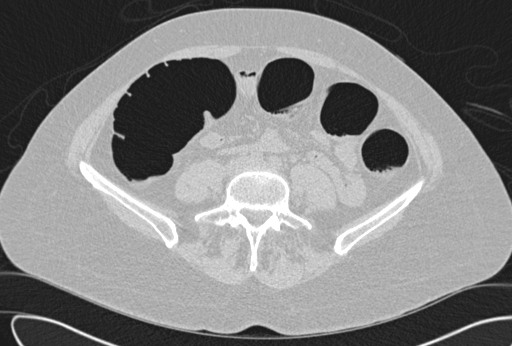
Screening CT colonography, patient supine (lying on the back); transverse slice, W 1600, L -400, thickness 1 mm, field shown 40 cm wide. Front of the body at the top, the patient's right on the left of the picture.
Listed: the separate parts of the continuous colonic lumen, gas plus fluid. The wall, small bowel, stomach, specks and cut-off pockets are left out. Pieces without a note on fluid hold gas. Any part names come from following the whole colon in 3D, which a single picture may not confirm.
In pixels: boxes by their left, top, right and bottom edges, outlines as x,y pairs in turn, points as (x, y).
Height: about 1 cm below the iliac crests. 4 separate pieces of colon lumen.
1. Stretch from the ascending colon to the cecum, on the patient's right: outline (194,58,218,60,226,66,235,87,230,107,218,117,205,109,202,127,171,154,171,165,164,173,130,180,113,156,114,135,125,138,114,129,114,111,119,101,125,94,130,97,131,85,144,74,149,78,149,70,154,66,163,63,167,67,167,61); 5.8 cm wide.
2. Transverse colon, near the midline: (l=258, t=58, r=313, b=113); 3.6 cm wide.
3. Transverse colon, on the patient's left: (l=321, t=83, r=377, b=135); 3.9 cm wide.
4. Junction of the sigmoid and descending colon, on the patient's left: (l=362, t=129, r=407, b=171); 2.8 cm wide.